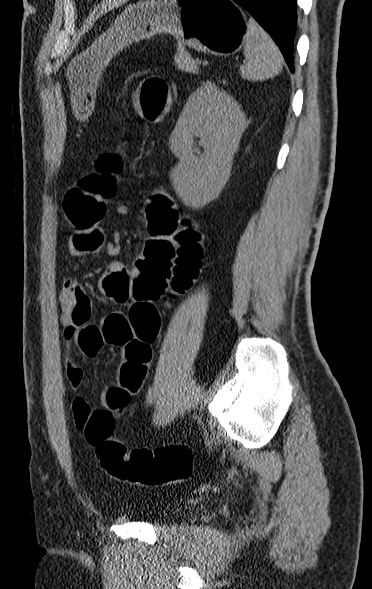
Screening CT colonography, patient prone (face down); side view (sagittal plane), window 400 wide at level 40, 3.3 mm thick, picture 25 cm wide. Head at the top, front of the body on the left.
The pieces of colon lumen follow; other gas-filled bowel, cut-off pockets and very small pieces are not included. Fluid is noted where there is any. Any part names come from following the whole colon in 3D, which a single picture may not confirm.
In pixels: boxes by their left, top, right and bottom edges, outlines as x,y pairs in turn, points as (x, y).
The plane lies 6 cm left of the midline. 3 separate pieces of colon lumen.
1. Transverse colon: outline (72,189,79,193,82,198,89,198,99,207,103,206,103,215,85,227,80,222,70,218,65,210,64,202,67,193); 1.7 cm wide.
2. Transverse colon: (l=82, t=176, r=113, b=194); 1.0 cm wide.
3. Sigmoid colon: (l=98, t=443, r=190, b=482); 2.0 cm wide.